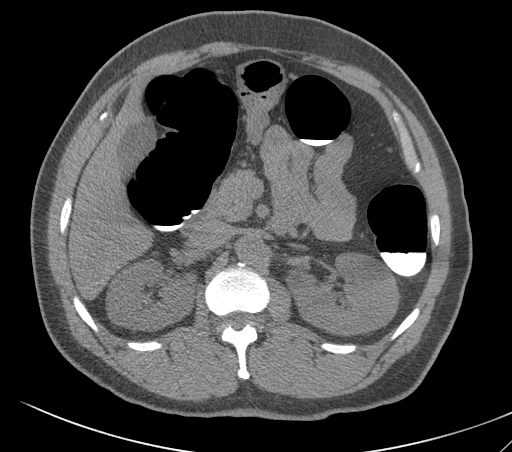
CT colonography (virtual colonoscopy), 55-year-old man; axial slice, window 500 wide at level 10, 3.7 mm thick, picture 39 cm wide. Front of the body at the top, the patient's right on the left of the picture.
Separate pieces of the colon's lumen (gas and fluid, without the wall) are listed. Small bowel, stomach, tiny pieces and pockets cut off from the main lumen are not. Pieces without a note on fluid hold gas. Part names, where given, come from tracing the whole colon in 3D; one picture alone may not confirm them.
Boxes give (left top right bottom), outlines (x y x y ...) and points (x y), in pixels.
Patient supine (lying on the back): fluid settles along the back wall.
Height: about 10 cm above the top of the iliac crests. 3 separate pieces of colon lumen.
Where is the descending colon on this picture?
On the patient's left, (369 187 425 275), 4.1 cm wide, 20% of it is fluid, tagged bright, near 840 HU, up to 20 mm deep, fluid at (381 250 424 275).
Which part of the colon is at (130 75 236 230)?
Transverse colon running into the hepatic flexure, 5.0 cm wide, under 5% fluid, contrast-tagged, about 460 HU, up to 7 mm deep, fluid at (154 222 181 230).
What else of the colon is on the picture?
Transverse colon, on the patient's left, (286 76 348 145), 4.2 cm wide, fluid fills about 5%, contrast-tagged, about 860 HU, up to 6 mm deep, fluid at (301 138 331 145).